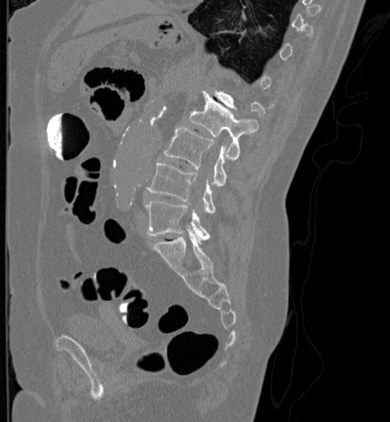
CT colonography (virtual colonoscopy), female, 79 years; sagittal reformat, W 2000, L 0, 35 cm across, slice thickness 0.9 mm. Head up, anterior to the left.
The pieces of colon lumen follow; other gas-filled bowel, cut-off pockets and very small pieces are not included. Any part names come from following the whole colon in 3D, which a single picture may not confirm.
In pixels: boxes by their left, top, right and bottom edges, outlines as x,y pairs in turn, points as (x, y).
Position: prone (lying on the front), as the fluid layers on the anterior side.
The plane lies 2 cm left of the midline. Colon lumen: 7 pieces.
| Part | Place | Width | Content |
| --- | --- | --- | --- |
| transverse colon | (l=46, t=114, r=88, b=159) | 3.6 cm | fluid fills about 45%, tagged (1100 HU), up to 18 mm deep, fluid at (l=46, t=114, r=65, b=158) |
| sigmoid colon | (l=82, t=279, r=96, b=299) | 1.1 cm | gas-filled, no fluid |
| sigmoid colon | (l=97, t=268, r=126, b=299) | 1.9 cm | gas-filled, no fluid |
| sigmoid colon | (l=120, t=290, r=147, b=327) | 1.9 cm | 20% of it is fluid, tagged bright, near 930 HU, up to 8 mm deep, fluid at (l=120, t=303, r=128, b=323) |
| rectum | (l=138, t=353, r=163, b=370) | 1.5 cm | no fluid |
| sigmoid colon | (l=159, t=305, r=187, b=332) | 1.9 cm | gas-filled, no fluid |
| rectum | (l=168, t=332, r=217, b=374) | 3.4 cm | gas only |